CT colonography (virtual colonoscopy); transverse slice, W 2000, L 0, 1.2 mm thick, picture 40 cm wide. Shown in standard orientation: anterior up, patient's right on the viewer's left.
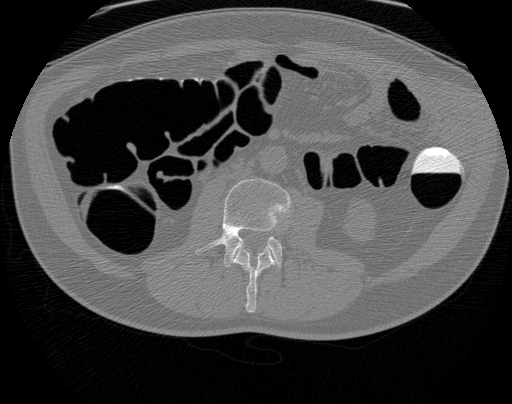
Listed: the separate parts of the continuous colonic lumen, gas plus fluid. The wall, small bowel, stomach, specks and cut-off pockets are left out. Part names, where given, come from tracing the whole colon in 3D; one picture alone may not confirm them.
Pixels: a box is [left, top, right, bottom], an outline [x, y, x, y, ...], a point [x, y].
The fluid lies against the front wall of the bowel, so the patient is prone (lying on the front).
Level: about 5 cm above the iliac crests. 4 separate pieces of colon lumen.
| Part | Side | Place | Width | Content |
| --- | --- | --- | --- | --- |
| transverse colon near the hepatic flexure | on the patient's right | outline [137, 80, 174, 80, 181, 89, 185, 80, 200, 86, 203, 81, 210, 82, 218, 100, 217, 83, 222, 81, 233, 95, 213, 118, 182, 139, 172, 140, 165, 130, 168, 145, 153, 158, 139, 158, 136, 145, 127, 141, 125, 147, 135, 158, 136, 166, 121, 180, 108, 181, 107, 173, 103, 172, 102, 181, 94, 185, 76, 183, 67, 166, 75, 159, 61, 153, 55, 142, 56, 121, 61, 118, 68, 123, 67, 112, 86, 99, 92, 102, 101, 89] | 4.8 cm | gas, with bright residue at its wall |
| ascending colon | on the patient's right | [87, 190, 154, 253] | 4.0 cm | gas, with bright residue at its wall |
| ascending colon | on the patient's right | [140, 191, 155, 209] | 0.6 cm | gas only |
| descending colon | on the patient's left | [411, 147, 462, 207] | 3.7 cm | fluid fills about 45%, tagged bright, near 810 HU, up to 23 mm deep, fluid at [412, 147, 462, 175] |